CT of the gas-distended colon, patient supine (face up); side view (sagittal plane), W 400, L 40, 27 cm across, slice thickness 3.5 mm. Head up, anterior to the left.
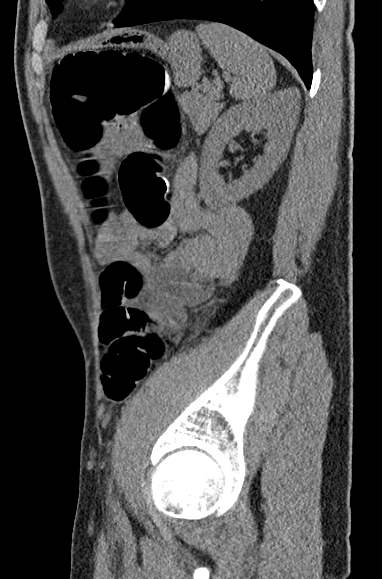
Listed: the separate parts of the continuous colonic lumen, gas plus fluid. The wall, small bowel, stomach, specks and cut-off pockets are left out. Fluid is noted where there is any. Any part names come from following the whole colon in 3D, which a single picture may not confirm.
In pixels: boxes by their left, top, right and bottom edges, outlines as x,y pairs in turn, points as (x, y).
The plane lies 8 cm left of the midline. Colon lumen: 6 pieces.
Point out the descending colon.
(l=120, t=154, r=167, b=225), 2.7 cm wide; (l=143, t=97, r=177, b=145), 2.2 cm wide.
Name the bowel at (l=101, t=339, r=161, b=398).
Sigmoid colon near the descending colon, 2.0 cm wide.
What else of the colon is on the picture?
Left colic (splenic) flexure running into the transverse colon, (l=51, t=52, r=163, b=122), 3.7 cm wide, gas-filled; some tagged residue lies along the wall.
Transverse colon, (l=61, t=125, r=99, b=147), 1.5 cm wide.
Transverse colon, (l=87, t=180, r=102, b=195), 1.0 cm wide.